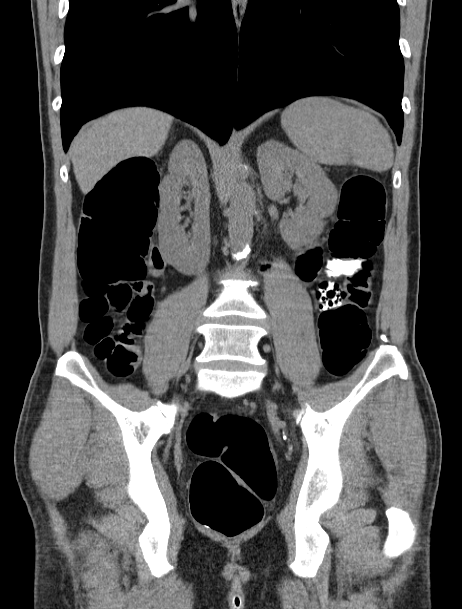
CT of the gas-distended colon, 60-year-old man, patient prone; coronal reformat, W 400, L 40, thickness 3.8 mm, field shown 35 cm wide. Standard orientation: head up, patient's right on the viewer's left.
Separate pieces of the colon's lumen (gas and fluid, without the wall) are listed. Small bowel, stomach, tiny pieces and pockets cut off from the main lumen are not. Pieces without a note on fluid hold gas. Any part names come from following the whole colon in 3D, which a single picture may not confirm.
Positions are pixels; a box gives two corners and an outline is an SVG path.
8 separate pieces of colon lumen.
1. Colon, on the patient's right: x1=78 y1=159 x2=158 y2=280; 4.7 cm wide.
2. Colon, on the patient's right: x1=87 y1=285 x2=102 y2=293; 0.6 cm wide.
3. Colon, near the midline: outline M201 416L211 417L213 424L225 417L245 419L262 429L275 475L274 490L269 497L260 495L222 459L230 448L226 442L215 455L198 453L190 446L189 429Z; 3.1 cm wide.
4. Rectum, near the midline: x1=191 y1=462 x2=262 y2=534; 3.9 cm wide.
5. Colon, on the patient's left: x1=317 y1=282 x2=342 y2=309; 1.6 cm wide; about 85% fluid, tagged bright, near 420 HU, fluid at x1=317 y1=284 x2=341 y2=309.
6. Colon, on the patient's left: x1=319 y1=306 x2=369 y2=373; 3.0 cm wide.
7. Colon, on the patient's left: x1=327 y1=259 x2=360 y2=275; 1.2 cm wide; fluid-filled, almost no gas, tagged bright, near 970 HU.
8. Colon, on the patient's left: x1=329 y1=177 x2=384 y2=257; 3.2 cm wide.